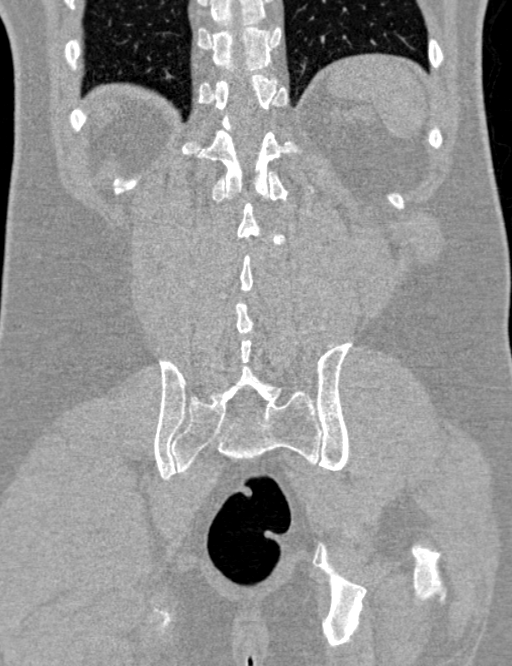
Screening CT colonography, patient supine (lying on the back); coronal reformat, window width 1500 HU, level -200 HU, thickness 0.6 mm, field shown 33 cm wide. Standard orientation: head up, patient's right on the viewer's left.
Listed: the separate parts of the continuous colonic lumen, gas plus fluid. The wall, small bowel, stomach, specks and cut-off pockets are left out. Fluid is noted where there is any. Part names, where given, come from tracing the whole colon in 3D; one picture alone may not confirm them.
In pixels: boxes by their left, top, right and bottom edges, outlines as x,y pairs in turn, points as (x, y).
Colon lumen: one piece.
1. Rectum, near the midline: (l=208, t=477, r=289, b=584); 3.6 cm wide.